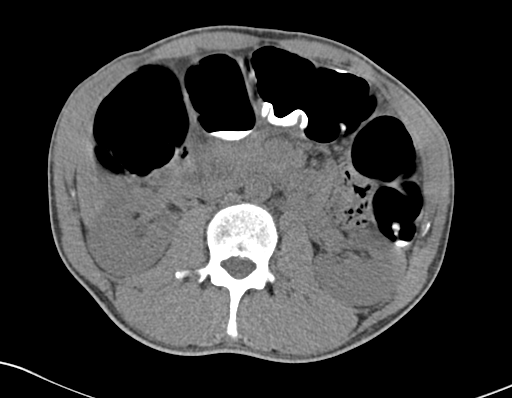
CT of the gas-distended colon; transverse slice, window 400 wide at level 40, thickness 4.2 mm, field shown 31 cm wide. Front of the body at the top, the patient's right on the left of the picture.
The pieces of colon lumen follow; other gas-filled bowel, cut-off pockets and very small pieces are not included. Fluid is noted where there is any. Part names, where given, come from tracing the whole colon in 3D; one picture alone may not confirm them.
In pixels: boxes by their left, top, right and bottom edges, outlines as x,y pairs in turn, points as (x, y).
Position: supine, as the fluid layers on the back side.
Level: about 8 cm above the iliac crests. Colon lumen: 5 pieces.
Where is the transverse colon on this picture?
Near the midline, (l=186, t=56, r=253, b=138), 3.1 cm wide, fluid fills about 10%, tagged bright, near 500 HU, up to 7 mm deep, fluid at (l=209, t=128, r=251, b=138); on the patient's left, outline (264,48,283,51,310,63,309,87,323,71,363,80,366,88,361,95,367,106,372,104,372,109,351,128,339,119,332,137,325,141,307,134,310,119,305,110,302,125,299,121,274,122,274,104,271,101,265,113,266,100,260,93,254,66,254,54), 3.0 cm wide, 5% of it is fluid, tagged bright, near 660 HU, up to 11 mm deep, fluid at (l=265, t=101, r=270, b=113) and (l=273, t=108, r=304, b=125); on the patient's left, (l=353, t=117, r=411, b=178), 3.1 cm wide.
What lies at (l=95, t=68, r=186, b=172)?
Ascending colon, 4.4 cm wide.
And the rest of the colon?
Descending colon, on the patient's left, outline (383,189,393,190,417,209,417,213,412,218,402,220,392,218,387,223,394,238,391,238,383,231,382,224,377,215,383,200,381,195,377,195), 1.5 cm wide, gas, with bright residue at its wall.